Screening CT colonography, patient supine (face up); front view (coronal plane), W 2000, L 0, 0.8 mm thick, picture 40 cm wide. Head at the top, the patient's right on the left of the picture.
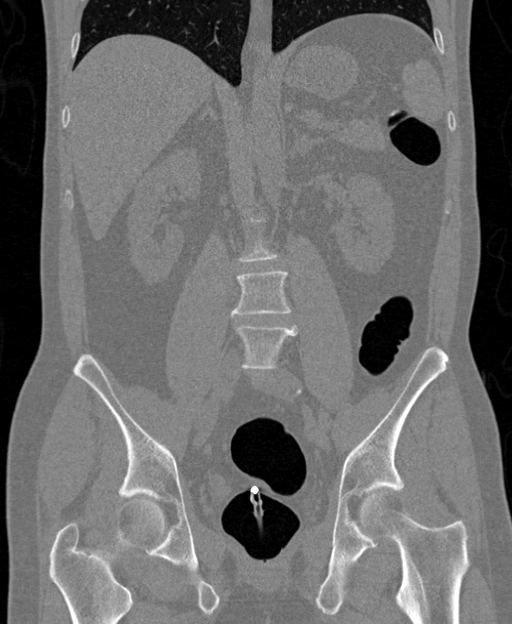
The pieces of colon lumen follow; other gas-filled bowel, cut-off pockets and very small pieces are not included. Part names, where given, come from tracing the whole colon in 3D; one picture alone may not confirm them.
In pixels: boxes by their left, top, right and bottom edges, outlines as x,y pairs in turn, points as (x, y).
The open lumen of the colon shows in 4 places.
1. Rectum, near the midline: outline (247,491,252,504,251,512,261,535,265,510,261,494,286,506,297,518,297,529,271,557,252,556,223,527,225,508,236,496); 2.6 cm wide; gas only.
2. Upper rectum or lowest sigmoid colon, near the midline: (l=231, t=418, r=305, b=494); 4.4 cm wide; gas only.
3. Descending colon near the sigmoid colon, on the patient's left: outline (395,297,403,297,410,304,412,314,408,334,398,340,397,350,391,362,379,373,372,373,360,362,362,336,368,323,374,321,376,315,381,313,381,307); 2.8 cm wide; filled with gas.
4. Descending colon, on the patient's left: (l=390, t=118, r=439, b=164); 2.9 cm wide; gas only.